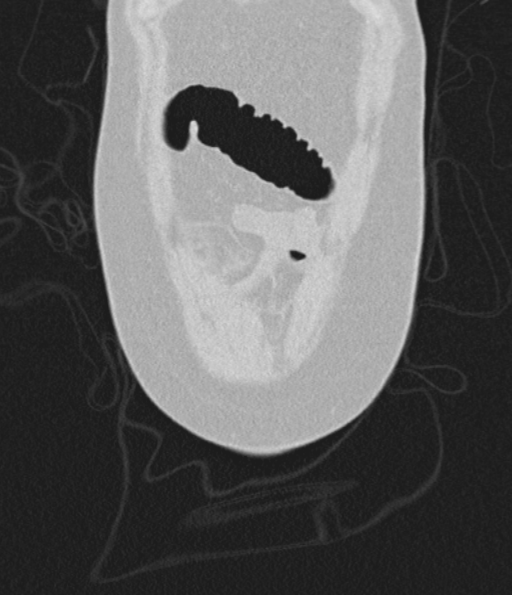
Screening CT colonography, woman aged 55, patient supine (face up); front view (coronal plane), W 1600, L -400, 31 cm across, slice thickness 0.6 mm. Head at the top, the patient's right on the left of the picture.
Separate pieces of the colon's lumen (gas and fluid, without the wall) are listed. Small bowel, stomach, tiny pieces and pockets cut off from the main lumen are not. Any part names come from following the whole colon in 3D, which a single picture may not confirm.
In pixels: boxes by their left, top, right and bottom edges, outlines as x,y pairs in turn, points as (x, y).
Colon lumen: one piece.
1. Transverse colon, across the midline: outline (195,85,231,92,238,108,252,106,253,117,268,114,283,129,290,127,295,140,306,142,305,149,314,150,321,159,320,166,328,169,331,186,326,195,310,199,288,186,279,187,261,178,236,163,219,146,202,142,195,119,188,122,188,136,182,149,170,145,166,137,168,106,178,93); 3.3 cm wide; gas only.